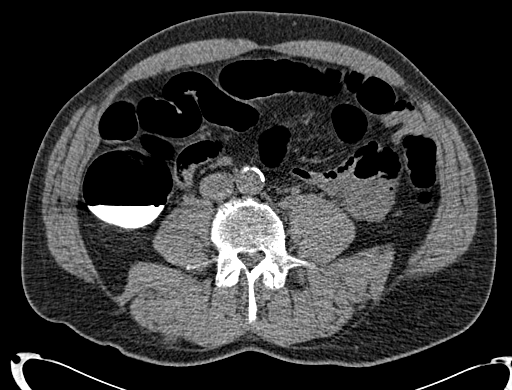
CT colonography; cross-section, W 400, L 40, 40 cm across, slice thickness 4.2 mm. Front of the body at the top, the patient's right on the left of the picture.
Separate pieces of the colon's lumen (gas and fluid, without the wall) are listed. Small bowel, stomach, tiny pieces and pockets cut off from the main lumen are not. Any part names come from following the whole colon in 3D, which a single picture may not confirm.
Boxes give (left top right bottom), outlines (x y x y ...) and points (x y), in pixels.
Patient supine: fluid settles along the back wall.
The slice lies about 1 cm above the iliac crests. 6 separate pieces of colon lumen.
1. Ascending colon, on the patient's right: (84 152 170 227); 4.8 cm wide; about 30% fluid, tagged (700 HU), up to 20 mm deep, fluid at (89 202 162 227).
2. Upper cecum or lowest ascending colon, on the patient's right: (144 138 168 155); 0.9 cm wide; filled with gas.
3. Sigmoid colon, near the midline: (222 61 323 97); 2.8 cm wide; gas-filled, no fluid.
4. Sigmoid colon, on the patient's left: (349 74 359 87); 0.8 cm wide; no fluid.
5. Sigmoid colon, on the patient's left: (358 78 393 112); 2.3 cm wide; gas-filled, no fluid.
6. Descending colon, on the patient's left: (409 138 434 185); 1.9 cm wide; gas only.
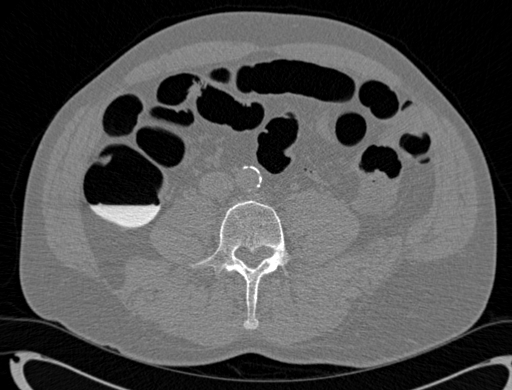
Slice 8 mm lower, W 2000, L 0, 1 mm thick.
Colon lumen: 5 pieces.
1. Ascending colon, on the patient's right: (84 145 161 227); 5.0 cm wide; 25% of it is fluid, tagged (710 HU), up to 20 mm deep, fluid at (90 202 159 227).
2. Ascending colon near the cecum, on the patient's right: (137 128 183 166); 2.4 cm wide; gas only.
3. Sigmoid colon, on the patient's left: (237 60 353 100); 2.5 cm wide; gas-filled, no fluid.
4. Sigmoid colon, on the patient's left: (359 81 397 117); 2.1 cm wide; filled with gas.
5. Descending colon, on the patient's left: (400 135 429 154); 1.3 cm wide; gas-filled, no fluid.
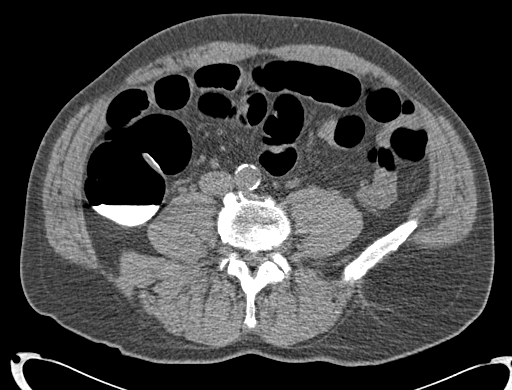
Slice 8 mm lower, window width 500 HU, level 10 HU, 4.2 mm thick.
4 separate pieces of colon lumen.
1. Ascending colon near the cecum, on the patient's right: outline (151 116 173 119 184 128 190 143 189 155 180 169 170 173 149 152 136 149 160 177 163 192 149 218 125 225 101 214 90 202 87 184 98 185 101 176 89 171 89 162 100 146 116 139 113 134 129 131); 4.9 cm wide; 15% of it is fluid, tagged (690 HU), up to 19 mm deep, fluid at (93 202 158 225).
2. Sigmoid colon, on the patient's left: outline (279 62 328 68 349 75 356 79 359 85 357 95 351 102 340 104 317 99 310 93 303 93 285 85 269 89 258 80 255 73 258 69 262 74 268 65); 2.5 cm wide; filled with gas.
3. Sigmoid colon, on the patient's left: (367 90 399 120); 2.1 cm wide; gas only.
4. Junction of the sigmoid and descending colon, on the patient's left: (392 130 425 158); 1.8 cm wide; gas-filled, no fluid.